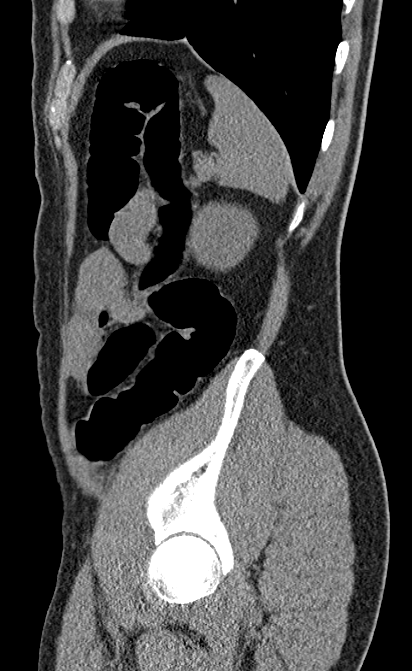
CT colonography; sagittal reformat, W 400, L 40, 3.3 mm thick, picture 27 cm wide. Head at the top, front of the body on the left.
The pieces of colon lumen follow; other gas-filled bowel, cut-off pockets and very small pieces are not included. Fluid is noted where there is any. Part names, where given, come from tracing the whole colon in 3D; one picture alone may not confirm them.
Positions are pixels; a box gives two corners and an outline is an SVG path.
The fluid lies against the front wall of the bowel, so the patient is prone.
The plane lies 9 cm left of the midline. 4 separate pieces of colon lumen.
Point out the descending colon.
Descending colon near the sigmoid colon, outline M190 279L211 284L234 314L233 333L222 356L204 374L196 375L185 392L172 387L174 403L140 423L114 452L95 458L80 446L76 452H63L61 432L89 422L98 401L118 400L133 389L157 358L167 336L176 334L188 342L199 330L192 324L178 327L161 317L152 304V296L163 288Z, 3.0 cm wide, fluid fills about 5%, untagged (60 HU), up to 13 mm deep, fluid at x1=60 y1=428 x2=79 y2=452; stretch from the descending colon to the transverse colon, outline M139 60L150 61L169 72L176 83L178 146L174 177L185 194L178 199L161 193L156 177L146 165L147 128L151 119L165 109L169 98L149 110H143L137 99L119 100L123 108L143 117L138 132L128 134L138 140L136 151L125 155L137 166L136 186L130 197L110 212L106 236L99 238L90 227L89 210L91 135L98 89L108 72Z, 3.1 cm wide; outline M177 204H184L187 217L182 229L177 235L176 246L172 247L171 251L174 255V263L159 280L144 285L143 282L147 271L151 265L164 256L165 247L170 239L168 226L162 221L161 211L164 207Z, 1.5 cm wide.
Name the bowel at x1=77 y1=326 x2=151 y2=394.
Sigmoid colon, 2.3 cm wide, about 5% fluid, untagged (30 HU), up to 9 mm deep, fluid at x1=77 y1=377 x2=90 y2=394.